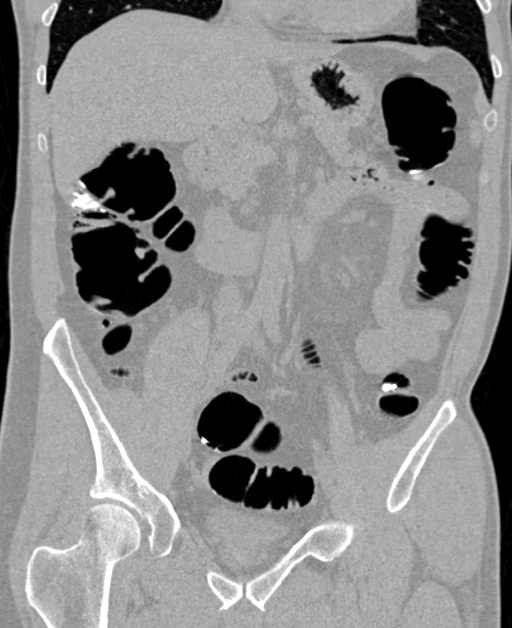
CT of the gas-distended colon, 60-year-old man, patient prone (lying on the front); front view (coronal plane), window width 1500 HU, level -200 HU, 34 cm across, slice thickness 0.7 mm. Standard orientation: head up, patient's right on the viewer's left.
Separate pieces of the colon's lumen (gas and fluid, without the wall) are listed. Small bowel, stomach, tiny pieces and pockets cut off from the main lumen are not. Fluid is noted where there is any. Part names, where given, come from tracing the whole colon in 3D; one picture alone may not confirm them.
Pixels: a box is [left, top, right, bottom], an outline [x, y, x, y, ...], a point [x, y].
Colon lumen: 14 pieces.
1. Ascending colon near the right colic (hepatic) flexure, on the patient's right: outline [76, 189, 82, 189, 84, 192, 88, 194, 94, 202, 99, 205, 98, 207, 83, 209, 72, 205, 72, 200, 76, 197, 73, 195, 72, 192]; 1.1 cm wide; fluid-filled, almost no gas, contrast-tagged, about 710 HU.
2. Cecum near the ascending colon, on the patient's right: outline [117, 222, 131, 228, 136, 238, 147, 243, 137, 244, 133, 249, 139, 260, 151, 250, 156, 253, 153, 263, 136, 280, 142, 283, 161, 266, 167, 268, 170, 277, 160, 297, 134, 314, 99, 308, 112, 300, 98, 294, 86, 300, 77, 284, 77, 273, 82, 267, 74, 258, 72, 237]; 3.7 cm wide.
3. Right colic (hepatic) flexure, on the patient's right: outline [129, 143, 133, 146, 126, 154, 128, 159, 134, 158, 141, 149, 143, 155, 149, 155, 151, 149, 161, 152, 174, 182, 172, 197, 147, 219, 130, 219, 128, 216, 135, 213, 132, 207, 124, 212, 107, 207, 104, 204, 116, 196, 115, 189, 109, 185, 99, 197, 81, 179, 99, 168, 116, 148]; 3.6 cm wide.
4. Ascending colon near the right colic (hepatic) flexure, on the patient's right: [81, 213, 107, 218]; 0.4 cm wide.
5. Cecum, on the patient's right: [103, 326, 130, 352]; 1.3 cm wide.
6. Transverse colon near the right colic (hepatic) flexure, on the patient's right: outline [173, 206, 176, 206, 176, 208, 182, 215, 164, 236, 156, 236, 154, 233, 155, 222, 159, 217, 163, 215, 166, 211, 171, 209]; 1.1 cm wide.
7. Transverse colon near the right colic (hepatic) flexure, on the patient's right: outline [185, 221, 187, 221, 193, 228, 194, 231, 192, 241, 187, 245, 186, 248, 181, 250, 173, 249, 167, 246, 167, 239]; 1.3 cm wide.
8. Sigmoid colon, near the midline: [198, 392, 260, 450]; 3.3 cm wide.
9. Sigmoid colon, near the midline: outline [230, 456, 247, 458, 254, 464, 244, 487, 245, 492, 260, 469, 265, 468, 265, 475, 269, 477, 277, 466, 286, 471, 297, 468, 302, 476, 311, 477, 313, 486, 310, 498, 301, 506, 295, 495, 290, 496, 286, 507, 282, 504, 279, 508, 273, 508, 270, 499, 263, 507, 253, 507, 250, 504, 246, 506, 243, 497, 236, 501, 221, 495, 212, 487, 209, 476, 219, 460]; 2.5 cm wide.
10. Sigmoid colon near the rectum, near the midline: [253, 424, 278, 450]; 1.2 cm wide.
11. Sigmoid colon, on the patient's left: [380, 395, 417, 414]; 1.2 cm wide.
12. Descending colon near the splenic flexure, on the patient's left: [382, 78, 455, 174]; 4.0 cm wide; a little fluid, contrast-tagged, about 520 HU, fluid at [409, 169, 424, 174].
13. Sigmoid colon, on the patient's left: [384, 374, 407, 386]; 0.6 cm wide.
14. Descending colon, on the patient's left: [418, 216, 473, 294]; 2.4 cm wide.